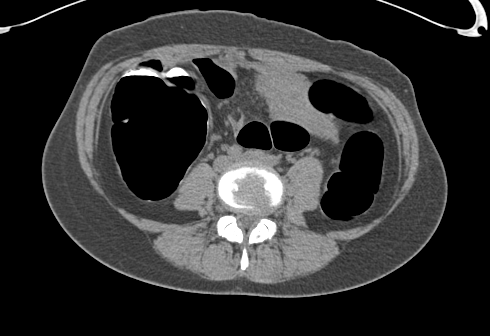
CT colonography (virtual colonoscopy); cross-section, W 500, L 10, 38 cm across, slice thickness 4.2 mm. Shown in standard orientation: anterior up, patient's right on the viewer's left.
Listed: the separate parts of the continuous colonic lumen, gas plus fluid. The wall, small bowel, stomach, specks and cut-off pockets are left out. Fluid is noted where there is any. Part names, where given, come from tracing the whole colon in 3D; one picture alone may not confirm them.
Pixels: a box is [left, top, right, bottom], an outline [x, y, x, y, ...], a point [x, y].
The fluid lies against the front wall of the bowel, so the patient is prone (face down).
Level: at the iliac crests. The open lumen of the colon shows in 4 places.
1. Stretch from the ascending colon to the cecum, on the patient's right: [112, 70, 206, 198]; 5.9 cm wide; under 5% fluid, tagged bright, near 510 HU, up to 8 mm deep, fluid at [123, 70, 163, 79].
2. Cecum, on the patient's right: [169, 68, 192, 86]; 1.1 cm wide; fluid fills about 50%, tagged (560 HU), up to 9 mm deep, fluid at [169, 68, 188, 78].
3. Sigmoid colon near the descending colon, on the patient's left: [310, 82, 366, 119]; 2.2 cm wide.
4. Descending colon near the sigmoid colon, on the patient's left: outline [360, 133, 371, 133, 381, 144, 376, 189, 370, 192, 372, 198, 365, 209, 344, 217, 334, 217, 324, 210, 323, 200, 330, 192, 328, 185, 331, 178, 335, 174, 348, 173, 341, 167, 344, 150, 350, 139]; 3.1 cm wide.